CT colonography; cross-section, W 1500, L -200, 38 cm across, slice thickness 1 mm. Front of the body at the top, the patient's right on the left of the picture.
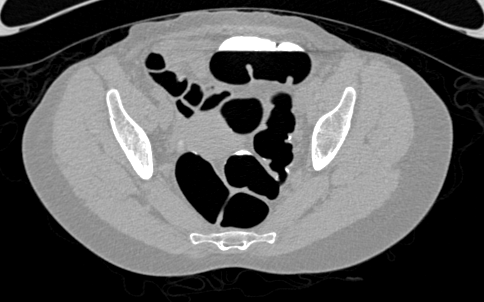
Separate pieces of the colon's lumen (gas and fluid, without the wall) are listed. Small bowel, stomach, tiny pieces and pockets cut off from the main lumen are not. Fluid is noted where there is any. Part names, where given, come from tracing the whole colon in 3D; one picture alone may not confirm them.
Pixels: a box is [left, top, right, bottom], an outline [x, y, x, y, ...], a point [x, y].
Position: prone (lying on the front), as the fluid layers on the anterior side.
Level: about 9 cm below the top of the iliac crests. The open lumen of the colon shows in 5 places.
Sigmoid colon, near the midline, at outline [186, 153, 199, 156, 209, 163, 228, 191, 214, 222, 206, 219, 192, 205, 178, 183, 176, 164]: 3.0 cm wide. Sigmoid colon, near the midline, at [210, 37, 310, 83]: 2.9 cm wide, 25% of it is fluid, tagged (1150 HU), up to 12 mm deep, fluid at [217, 37, 302, 52]. Sigmoid colon, near the midline, at [221, 99, 261, 133]: 2.6 cm wide. Rectosigmoid region, near the midline, at [221, 193, 268, 227]: 2.6 cm wide. Sigmoid colon, on the patient's left, at outline [279, 94, 286, 94, 290, 98, 289, 111, 294, 124, 283, 141, 291, 145, 292, 158, 283, 167, 286, 176, 278, 184, 276, 196, 269, 198, 247, 185, 231, 185, 227, 180, 225, 165, 231, 156, 252, 156, 275, 181, 280, 181, 279, 173, 270, 166, 272, 159, 260, 155, 254, 148, 254, 137, 268, 128, 267, 122, 275, 107, 272, 100]: 2.4 cm wide, gas, with bright residue at its wall.
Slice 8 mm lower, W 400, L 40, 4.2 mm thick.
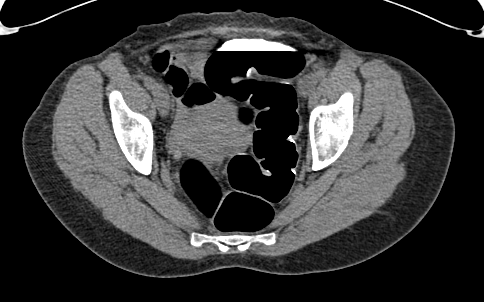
Colon lumen: 3 pieces.
Sigmoid colon, near the midline, at outline [191, 164, 197, 165, 201, 168, 211, 183, 210, 188, 214, 190, 216, 202, 211, 212, 205, 211, 200, 206, 194, 193, 191, 191, 192, 189, 184, 182, 184, 171, 187, 166]: 1.7 cm wide. Sigmoid colon, on the patient's left, at outline [233, 40, 273, 42, 301, 56, 301, 67, 291, 75, 263, 72, 250, 64, 244, 73, 237, 71, 228, 78, 230, 86, 253, 82, 288, 85, 294, 91, 296, 129, 284, 140, 293, 144, 296, 159, 288, 168, 293, 175, 291, 183, 276, 201, 236, 188, 230, 180, 229, 165, 238, 156, 251, 158, 261, 176, 273, 175, 262, 163, 267, 158, 258, 156, 254, 150, 254, 134, 263, 129, 257, 125, 257, 118, 271, 106, 254, 104, 252, 91, 244, 98, 218, 91, 206, 77, 209, 59, 225, 42]: 2.5 cm wide, about 10% fluid, tagged bright, near 1210 HU, up to 10 mm deep, fluid at [218, 40, 293, 52]. Rectosigmoid region, near the midline, at [215, 193, 272, 230]: 2.8 cm wide.
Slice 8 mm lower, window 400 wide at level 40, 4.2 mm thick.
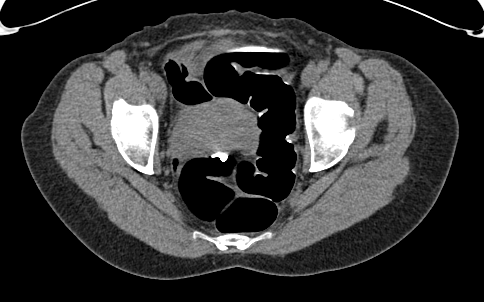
4 separate pieces of colon lumen.
Rectum, near the midline, at [181, 154, 230, 217]: 2.6 cm wide, under 5% fluid, tagged (2550 HU), up to 7 mm deep, fluid at [214, 154, 226, 162]. Sigmoid colon, on the patient's left, at outline [218, 57, 227, 57, 227, 64, 238, 78, 246, 73, 276, 76, 292, 91, 293, 127, 283, 140, 291, 145, 295, 157, 289, 169, 293, 181, 280, 199, 248, 192, 239, 184, 242, 169, 247, 165, 253, 169, 252, 179, 269, 176, 257, 164, 264, 157, 259, 153, 264, 132, 259, 123, 269, 107, 258, 110, 252, 106, 251, 93, 245, 102, 230, 95, 214, 94, 206, 84, 205, 72]: 2.5 cm wide, gas, with bright residue at its wall. Rectosigmoid region, near the midline, at [217, 199, 276, 231]: 2.3 cm wide. Sigmoid colon, near the midline, at [233, 48, 282, 65]: 1.4 cm wide, fluid fills about 25%, contrast-tagged, about 450 HU, up to 5 mm deep, fluid at [238, 48, 276, 53].